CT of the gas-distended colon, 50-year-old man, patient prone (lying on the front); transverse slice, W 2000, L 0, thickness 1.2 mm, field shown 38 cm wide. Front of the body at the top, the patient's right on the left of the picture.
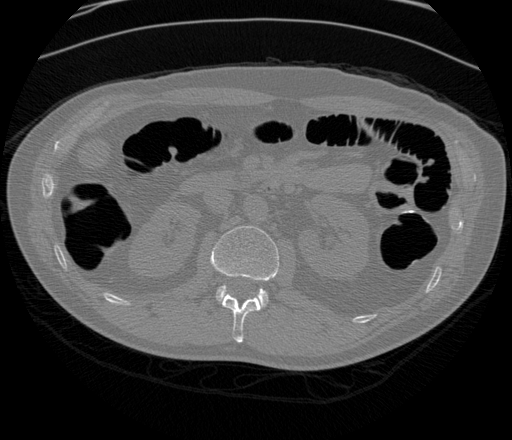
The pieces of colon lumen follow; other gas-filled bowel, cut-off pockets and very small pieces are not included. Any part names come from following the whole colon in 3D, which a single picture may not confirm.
Pixels: a box is [left, top, right, bottom], an outline [x, y, x, y, ...], a point [x, y].
The slice lies about 10 cm above the iliac crests. The open lumen of the colon shows in 3 places.
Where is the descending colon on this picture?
On the patient's left, [381, 214, 436, 268], 2.9 cm wide, gas, with bright residue at its wall.
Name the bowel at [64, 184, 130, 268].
Cecum-ascending junction, 3.0 cm wide, gas-filled, no fluid.
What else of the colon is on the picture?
Transverse colon, on the patient's right, outline [180, 118, 198, 120, 204, 131, 211, 128, 213, 139, 218, 131, 218, 143, 183, 161, 175, 157, 178, 149, 169, 145, 169, 160, 164, 159, 155, 166, 145, 166, 148, 171, 136, 170, 126, 164, 125, 160, 146, 165, 124, 153, 123, 146, 129, 137, 151, 123, 175, 122], 2.6 cm wide, gas only.
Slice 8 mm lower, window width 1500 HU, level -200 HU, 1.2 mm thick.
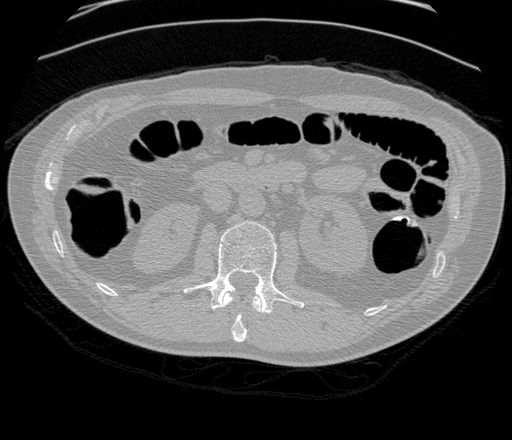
7 separate pieces of colon lumen.
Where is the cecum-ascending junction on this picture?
On the patient's right, [66, 190, 126, 256], 3.9 cm wide, filled with gas; on the patient's right, [84, 178, 109, 186], 0.6 cm wide, gas-filled, no fluid; on the patient's right, [130, 202, 139, 221], 0.6 cm wide, gas-filled, no fluid.
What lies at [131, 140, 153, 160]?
Transverse colon, 0.9 cm wide, no fluid.
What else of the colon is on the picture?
Transverse colon, on the patient's right, [140, 121, 178, 156], 2.2 cm wide, filled with gas.
Transverse colon, on the patient's right, [178, 121, 201, 149], 1.5 cm wide, gas only.
Descending colon, on the patient's left, [373, 219, 422, 272], 3.3 cm wide, gas-filled; some tagged residue lies along the wall.
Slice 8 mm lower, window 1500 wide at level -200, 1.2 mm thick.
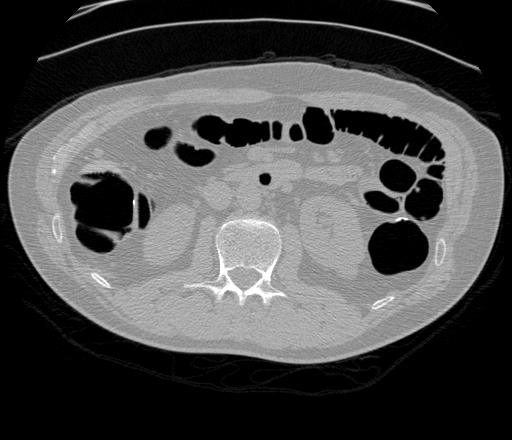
The open lumen of the colon shows in 4 places.
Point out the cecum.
Cecum near the ascending colon, on the patient's right, [71, 173, 132, 251], 3.5 cm wide, no fluid; on the patient's right, [139, 194, 149, 227], 0.7 cm wide, no fluid.
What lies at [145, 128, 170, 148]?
Transverse colon, 1.3 cm wide, gas only.
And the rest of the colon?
Descending colon, on the patient's left, [369, 220, 427, 273], 3.5 cm wide, gas, with bright residue at its wall.